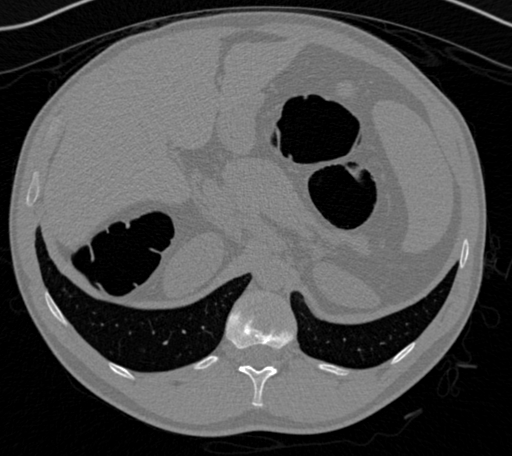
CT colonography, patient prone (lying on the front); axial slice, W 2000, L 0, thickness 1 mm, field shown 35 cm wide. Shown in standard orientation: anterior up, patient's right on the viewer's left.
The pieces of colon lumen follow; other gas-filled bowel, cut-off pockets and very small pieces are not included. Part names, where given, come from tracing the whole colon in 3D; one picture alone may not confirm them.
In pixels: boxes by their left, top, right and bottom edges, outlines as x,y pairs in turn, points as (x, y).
Level: about 13 cm above the iliac crests. 3 separate pieces of colon lumen.
Hepatic flexure, on the patient's right, at outline (154,212,169,217,173,234,162,250,148,248,160,256,158,263,144,281,139,284,134,281,134,287,126,293,111,294,100,282,94,281,97,287,74,265,72,256,85,246,89,260,95,260,91,243,99,233,108,234,111,225,121,222,128,229,131,221): 3.8 cm wide, gas-filled, no fluid. Transverse colon near the splenic flexure, on the patient's left, at (l=277, t=95, r=358, b=162): 4.3 cm wide, gas-filled, no fluid. Descending colon near the splenic flexure, on the patient's left, at (l=309, t=165, r=375, b=228): 3.3 cm wide, filled with gas.